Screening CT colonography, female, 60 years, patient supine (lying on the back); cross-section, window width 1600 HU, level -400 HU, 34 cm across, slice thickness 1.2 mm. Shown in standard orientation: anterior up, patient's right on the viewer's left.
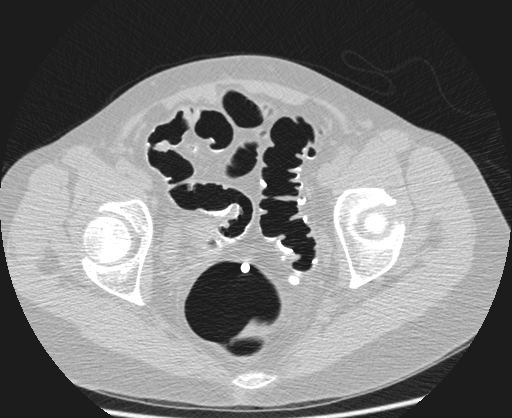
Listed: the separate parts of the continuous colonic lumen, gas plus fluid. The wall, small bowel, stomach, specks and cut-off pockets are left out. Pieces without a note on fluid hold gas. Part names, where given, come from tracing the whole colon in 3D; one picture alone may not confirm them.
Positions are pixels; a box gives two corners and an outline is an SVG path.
Height: about 12 cm below the top of the iliac crests. 3 separate pieces of colon lumen.
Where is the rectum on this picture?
Near the midline, x1=185 y1=262 x2=279 y2=343, 4.3 cm wide, gas-filled; some tagged residue lies along the wall.
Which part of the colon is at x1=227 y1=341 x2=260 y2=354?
Upper rectum or lowest sigmoid colon, 0.9 cm wide.
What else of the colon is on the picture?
Sigmoid colon, near the midline, outline M281 118H289L296 124L301 118L313 135L301 148V153L294 154L301 162L286 169L296 174L288 181L299 183L293 187L297 194L271 197L296 202L297 211L288 220L301 219L309 229L305 236L313 239L314 251L310 266L305 270L293 266L301 258L300 253L293 249L289 253L280 251L279 243L285 234L277 235L276 246L265 239L260 223L261 216L268 213L260 203L270 196L263 194L267 183L262 171L268 166L264 153L275 146L271 129Z, 2.0 cm wide, 5% of it is fluid, contrast-tagged, about 1330 HU, up to 8 mm deep, fluid at x1=265 y1=236 x2=277 y2=246 and x1=279 y1=242 x2=292 y2=253.
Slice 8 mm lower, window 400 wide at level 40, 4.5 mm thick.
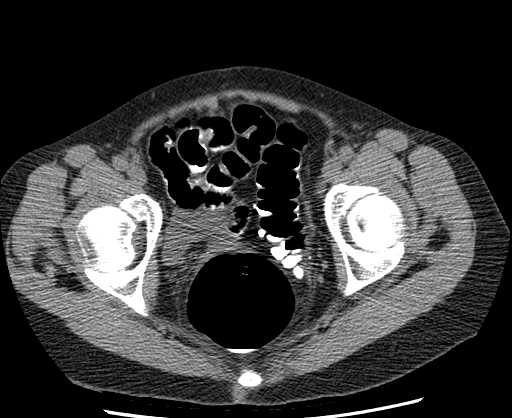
Colon lumen: 4 pieces.
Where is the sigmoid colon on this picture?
Near the midline, x1=257 y1=146 x2=301 y2=241, 2.0 cm wide, fluid fills about 5%, tagged bright, near 700 HU, fluid at x1=261 y1=226 x2=282 y2=241; near the midline, x1=279 y1=127 x2=301 y2=147, 0.8 cm wide; on the patient's left, x1=284 y1=236 x2=301 y2=252, 0.5 cm wide, gas-filled; some tagged residue lies along the wall.
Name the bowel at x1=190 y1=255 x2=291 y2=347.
Rectum, 6.0 cm wide, gas, with bright residue at its wall.
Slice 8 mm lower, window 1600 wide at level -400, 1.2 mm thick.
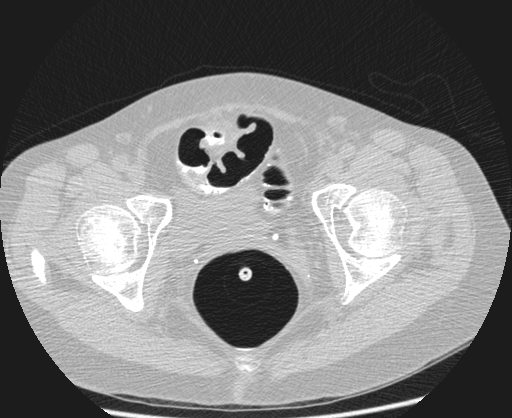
3 separate pieces of colon lumen.
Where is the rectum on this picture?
Near the midline, x1=194 y1=250 x2=297 y2=347, 6.0 cm wide, gas, with bright residue at its wall.
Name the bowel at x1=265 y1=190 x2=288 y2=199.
Sigmoid colon, 0.6 cm wide.
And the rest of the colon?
Sigmoid colon, near the midline, x1=264 y1=167 x2=286 y2=184, 1.0 cm wide.